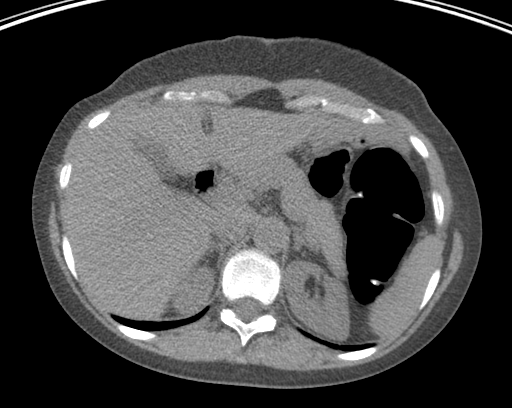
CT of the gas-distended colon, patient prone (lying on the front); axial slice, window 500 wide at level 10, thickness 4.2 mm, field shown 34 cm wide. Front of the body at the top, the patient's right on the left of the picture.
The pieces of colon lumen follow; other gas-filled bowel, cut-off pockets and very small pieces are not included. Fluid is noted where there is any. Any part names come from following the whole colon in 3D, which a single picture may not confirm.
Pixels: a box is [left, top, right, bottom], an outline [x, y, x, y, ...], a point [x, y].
Height: about 16 cm above the iliac crests. Colon lumen: one piece.
| Part | Side | Place | Width |
| --- | --- | --- | --- |
| descending colon running into the left colic (splenic) flexure | on the patient's left | outline [379, 149, 396, 154, 412, 175, 422, 215, 410, 220, 395, 210, 388, 212, 392, 219, 408, 225, 411, 235, 385, 279, 361, 277, 376, 287, 368, 299, 362, 300, 352, 287, 351, 277, 355, 274, 349, 266, 349, 235, 344, 219, 352, 200, 368, 199, 366, 184, 357, 188, 353, 185, 354, 169, 367, 152] | 3.6 cm |